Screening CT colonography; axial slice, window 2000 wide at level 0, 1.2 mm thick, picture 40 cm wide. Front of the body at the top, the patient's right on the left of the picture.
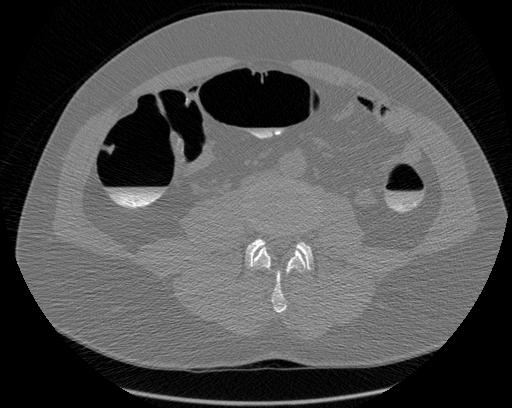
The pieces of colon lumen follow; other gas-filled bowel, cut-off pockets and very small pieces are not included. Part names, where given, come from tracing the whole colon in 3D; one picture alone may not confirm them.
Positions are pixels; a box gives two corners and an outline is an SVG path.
Patient supine (lying on the back): fluid settles along the posterior wall.
Level: about 2 cm above the iliac crests. The open lumen of the colon shows in 4 places.
1. Loop of colon, on the patient's right: x1=97 y1=95 x2=173 y2=208; 5.0 cm wide; about 15% fluid, contrast-tagged, about 490 HU, up to 19 mm deep, fluid at x1=104 y1=185 x2=166 y2=208.
2. Loop of colon, on the patient's right: outline M165 90L181 92L184 96V106L188 108L193 101L199 111L203 141L199 143L201 145L200 152L191 160L187 158L184 152L185 141L183 136L172 127L168 119L160 96V93Z; 2.1 cm wide; filled with gas.
3. Loop of colon, near the midline: x1=199 y1=68 x2=309 y2=138; 4.2 cm wide; fluid fills about 5%, tagged bright, near 350 HU, up to 9 mm deep, fluid at x1=242 y1=127 x2=285 y2=138.
4. Loop of colon, on the patient's left: x1=386 y1=165 x2=423 y2=212; 2.7 cm wide; fluid fills about 55%, contrast-tagged, about 290 HU, up to 20 mm deep, fluid at x1=386 y1=188 x2=423 y2=212.